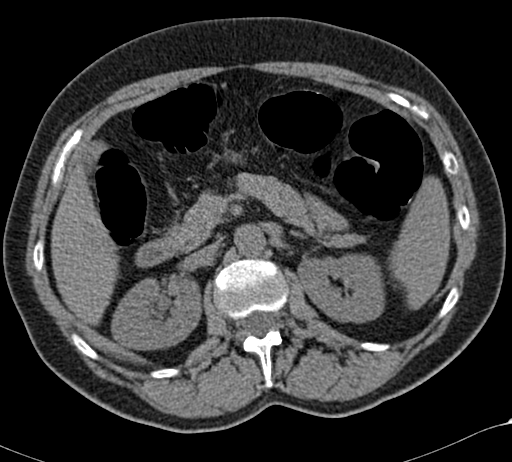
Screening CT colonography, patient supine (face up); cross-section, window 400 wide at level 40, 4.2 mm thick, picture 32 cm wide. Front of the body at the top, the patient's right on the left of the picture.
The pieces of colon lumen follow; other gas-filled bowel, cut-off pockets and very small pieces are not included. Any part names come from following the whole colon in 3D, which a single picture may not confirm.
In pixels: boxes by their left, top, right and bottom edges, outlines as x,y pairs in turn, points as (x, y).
Level: about 9 cm above the top of the iliac crests. Colon lumen: 5 pieces.
Hepatic flexure, on the patient's right, at (l=98, t=166, r=144, b=235): 2.6 cm wide, filled with gas. Hepatic flexure, on the patient's right, at (l=104, t=152, r=123, b=162): 0.7 cm wide, gas only. Transverse colon, on the patient's right, at outline (195,85,208,89,214,99,213,112,199,129,205,138,203,143,194,149,189,149,183,143,181,151,172,141,169,143,163,138,146,137,136,129,134,117,140,108,180,89,188,92): 3.0 cm wide, gas only. Transverse colon, on the patient's left, at (l=260, t=93, r=332, b=151): 3.2 cm wide, gas-filled, no fluid. Splenic flexure, on the patient's left, at (l=338, t=111, r=421, b=218): 2.9 cm wide, filled with gas.